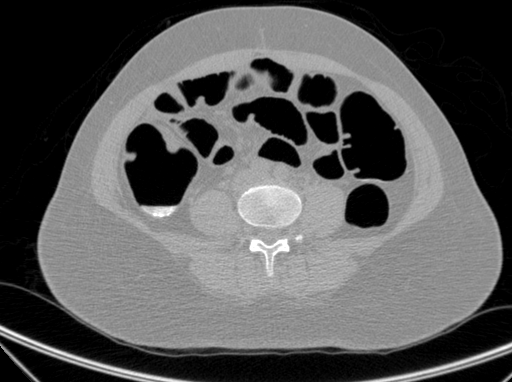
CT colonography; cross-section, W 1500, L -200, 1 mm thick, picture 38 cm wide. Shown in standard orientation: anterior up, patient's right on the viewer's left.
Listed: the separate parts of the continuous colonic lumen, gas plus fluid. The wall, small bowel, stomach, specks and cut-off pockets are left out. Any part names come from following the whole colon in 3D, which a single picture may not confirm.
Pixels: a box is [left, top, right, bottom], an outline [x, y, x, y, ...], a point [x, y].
The fluid lies against the back wall of the bowel, so the patient is supine (lying on the back).
Height: about 1 cm above the top of the iliac crests. The open lumen of the colon shows in 4 places.
| Part | Side | Place | Width | Content |
| --- | --- | --- | --- | --- |
| ascending colon near the cecum | on the patient's right | outline [143, 124, 150, 125, 160, 134, 167, 152, 175, 154, 183, 149, 196, 161, 195, 172, 176, 207, 166, 216, 153, 216, 141, 208, 126, 171, 126, 163, 137, 157, 135, 151, 127, 149, 128, 138] | 4.1 cm | 10% of it is fluid, tagged (350 HU), up to 10 mm deep, fluid at [140, 204, 176, 217] |
| sigmoid colon | on the patient's left | [299, 75, 334, 105] | 2.1 cm | no fluid |
| transverse colon | on the patient's left | [341, 92, 405, 179] | 3.9 cm | gas only |
| descending colon | on the patient's left | [346, 185, 387, 226] | 3.0 cm | no fluid |
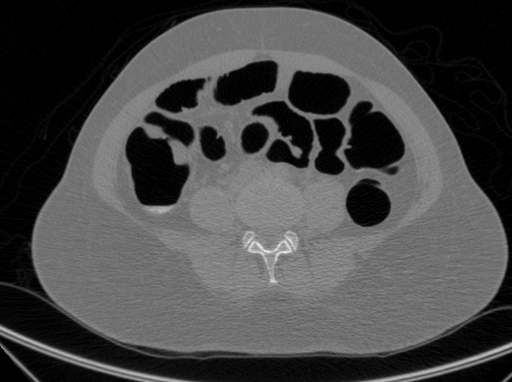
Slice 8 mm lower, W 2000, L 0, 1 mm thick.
Colon lumen: 6 pieces.
| Part | Side | Place | Width | Content |
| --- | --- | --- | --- | --- |
| ascending colon near the cecum | on the patient's right | outline [137, 128, 149, 139, 165, 140, 173, 163, 187, 168, 186, 178, 173, 207, 162, 213, 146, 209, 136, 193, 132, 164, 126, 148, 129, 137] | 3.5 cm | 5% of it is fluid, tagged (240 HU), up to 8 mm deep, fluid at [144, 203, 173, 213] |
| cecum | on the patient's right | outline [152, 113, 157, 113, 168, 120, 186, 123, 192, 131, 192, 137, 190, 141, 186, 144, 180, 139, 167, 133, 164, 130, 163, 126, 156, 123, 148, 122, 146, 118] | 1.3 cm | gas only |
| sigmoid colon | near the midline | [242, 124, 267, 152] | 1.8 cm | filled with gas |
| sigmoid colon | on the patient's left | [289, 72, 348, 113] | 2.9 cm | gas only |
| transverse colon | on the patient's left | [345, 102, 403, 167] | 3.5 cm | gas-filled, no fluid |
| descending colon | on the patient's left | [347, 179, 389, 225] | 2.9 cm | filled with gas |
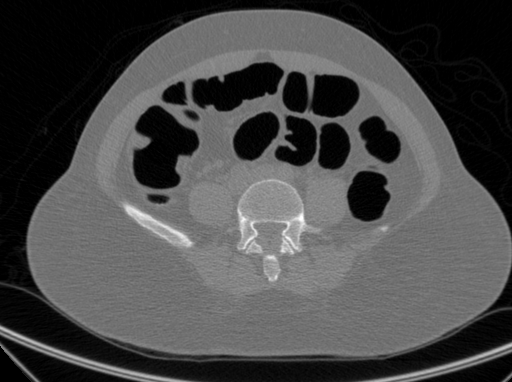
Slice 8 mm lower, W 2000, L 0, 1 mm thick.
6 separate pieces of colon lumen.
| Part | Side | Place | Width | Content |
| --- | --- | --- | --- | --- |
| cecum near the ascending colon | on the patient's right | outline [154, 106, 168, 113, 185, 129, 193, 131, 197, 138, 197, 146, 190, 153, 179, 153, 176, 156, 173, 169, 178, 181, 167, 187, 154, 187, 140, 182, 134, 168, 135, 151, 146, 148, 152, 141, 136, 126, 141, 116] | 2.9 cm | gas only |
| sigmoid colon | near the midline | [234, 113, 278, 159] | 2.4 cm | gas-filled, no fluid |
| sigmoid colon | near the midline | [283, 72, 306, 111] | 1.7 cm | no fluid |
| sigmoid colon | on the patient's left | [312, 75, 358, 116] | 2.9 cm | no fluid |
| descending colon near the sigmoid colon | on the patient's left | [348, 172, 388, 220] | 2.8 cm | filled with gas |
| transverse colon | on the patient's left | outline [372, 117, 379, 118, 383, 122, 384, 129, 387, 132, 393, 133, 399, 143, 397, 155, 388, 162, 382, 160, 368, 150, 366, 146, 367, 140, 362, 136, 360, 131, 361, 124] | 2.0 cm | gas only |